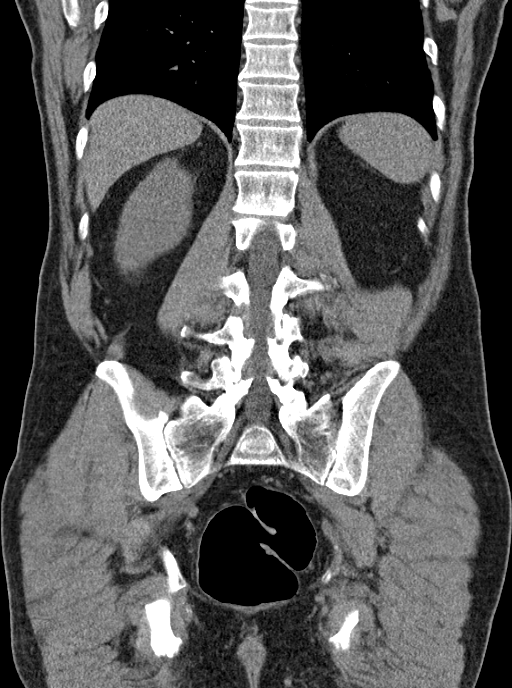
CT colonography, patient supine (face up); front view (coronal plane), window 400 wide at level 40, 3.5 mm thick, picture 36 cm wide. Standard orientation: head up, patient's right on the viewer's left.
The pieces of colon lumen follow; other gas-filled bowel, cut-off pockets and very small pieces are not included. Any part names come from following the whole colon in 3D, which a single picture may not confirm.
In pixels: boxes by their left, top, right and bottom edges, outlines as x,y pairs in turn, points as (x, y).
Colon lumen: one piece.
1. Rectum near the sigmoid colon, across the midline: (l=200, t=488, r=314, b=603); 4.6 cm wide; no fluid.